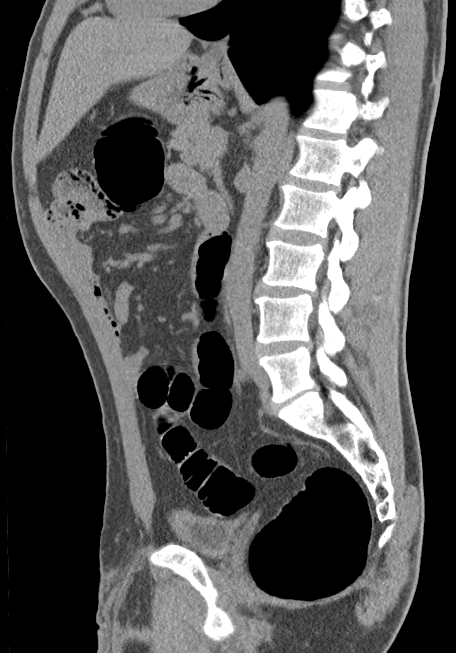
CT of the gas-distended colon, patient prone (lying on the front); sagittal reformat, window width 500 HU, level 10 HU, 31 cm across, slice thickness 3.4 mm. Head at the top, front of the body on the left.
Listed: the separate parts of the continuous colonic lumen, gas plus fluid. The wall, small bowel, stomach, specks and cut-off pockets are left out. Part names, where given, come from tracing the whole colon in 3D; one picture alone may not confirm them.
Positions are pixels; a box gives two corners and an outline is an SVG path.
The plane lies 2 cm left of the midline. Colon lumen: 7 pieces.
Transverse colon at x1=95 y1=122 x2=162 y2=203: 4.2 cm wide, filled with gas. Sigmoid colon at outline M176 428L183 429L186 432L191 444L194 445L192 450H188L186 453H184L179 461L176 458H173V454L164 444L165 435L172 429Z: 1.6 cm wide, gas only. Sigmoid colon at x1=181 y1=452 x2=204 y2=478: 0.7 cm wide, no fluid. Sigmoid colon at x1=188 y1=460 x2=213 y2=488: 0.6 cm wide, gas only. Sigmoid colon at outline M219 468L225 469L235 479L244 481L251 489L249 499L233 512L227 514L222 513L220 510H215L214 512L209 505H206L205 503L210 499L209 493L200 496L202 490Z: 2.4 cm wide, no fluid. Rectum near the sigmoid colon at x1=251 y1=469 x2=370 y2=598: 6.5 cm wide, no fluid. Sigmoid colon at x1=254 y1=446 x2=294 y2=475: 1.9 cm wide, gas-filled, no fluid.